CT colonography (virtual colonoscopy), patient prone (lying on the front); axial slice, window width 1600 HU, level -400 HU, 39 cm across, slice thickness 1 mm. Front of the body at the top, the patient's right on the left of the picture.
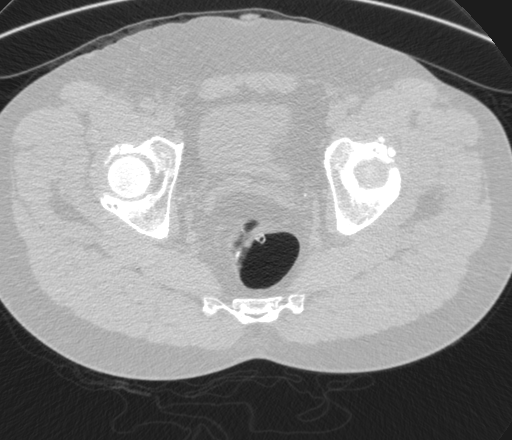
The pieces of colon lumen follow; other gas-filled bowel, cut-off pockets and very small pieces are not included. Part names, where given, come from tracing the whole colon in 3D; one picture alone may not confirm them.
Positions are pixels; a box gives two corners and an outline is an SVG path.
The slice lies about 12 cm below the iliac crests. One piece of colon lumen.
1. Colon, near the midline: x1=241 y1=233 x2=298 y2=287; 3.0 cm wide; filled with gas.
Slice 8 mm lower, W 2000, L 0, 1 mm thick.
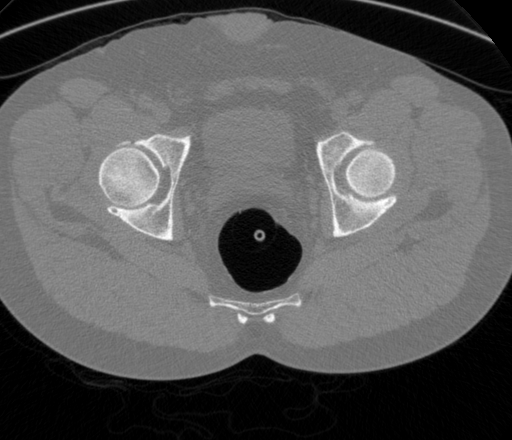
One piece of colon lumen.
1. Colon, near the midline: x1=219 y1=209 x2=300 y2=290; 5.0 cm wide; gas-filled, no fluid.
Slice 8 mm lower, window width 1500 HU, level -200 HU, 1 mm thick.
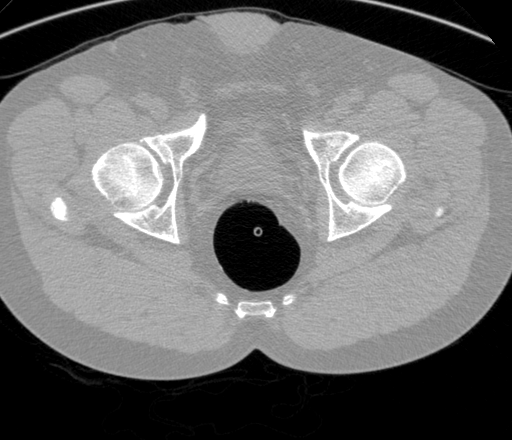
The open lumen of the colon shows in one place.
1. Colon, across the midline: x1=214 y1=203 x2=299 y2=290; 5.4 cm wide; gas only.